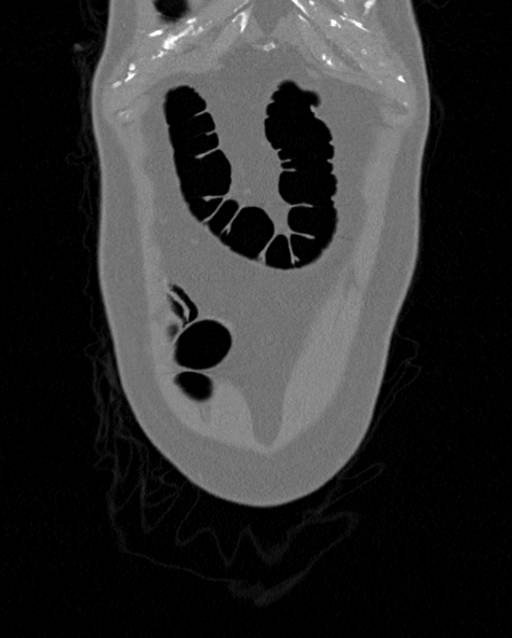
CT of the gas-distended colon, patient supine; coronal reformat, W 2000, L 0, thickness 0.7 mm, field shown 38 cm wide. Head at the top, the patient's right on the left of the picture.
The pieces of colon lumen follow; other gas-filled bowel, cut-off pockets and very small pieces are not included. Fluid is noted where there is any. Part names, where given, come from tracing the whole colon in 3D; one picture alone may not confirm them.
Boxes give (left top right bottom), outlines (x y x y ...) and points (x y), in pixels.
5 separate pieces of colon lumen.
1. Colonic loop, on the patient's right: outline (183 86 192 88 204 101 204 108 193 115 208 113 214 126 204 134 214 133 217 138 215 147 194 157 200 160 219 150 230 167 225 193 201 196 205 202 221 198 214 210 201 220 190 209 181 188 165 110 168 93); 2.8 cm wide.
2. Colonic loop, on the patient's right: (176 320 230 369); 3.3 cm wide.
3. Colonic loop, on the patient's right: (177 372 209 398); 1.6 cm wide.
4. Colonic loop, near the midline: outline (227 200 233 200 237 208 219 232 220 235 225 231 227 235 231 231 233 221 243 208 261 209 272 223 273 232 255 258 249 258 232 249 210 229 208 222); 2.9 cm wide.
5. Colonic loop, on the patient's left: (265 82 335 268); 3.7 cm wide.